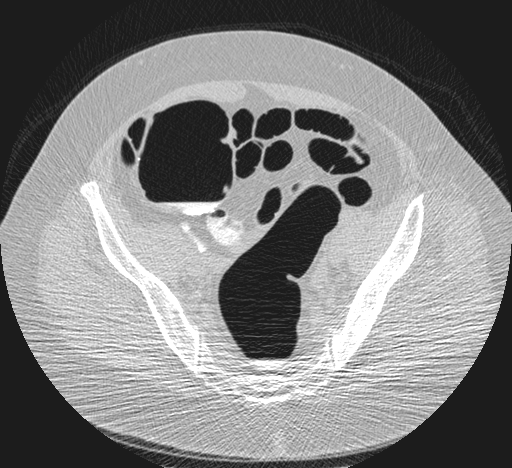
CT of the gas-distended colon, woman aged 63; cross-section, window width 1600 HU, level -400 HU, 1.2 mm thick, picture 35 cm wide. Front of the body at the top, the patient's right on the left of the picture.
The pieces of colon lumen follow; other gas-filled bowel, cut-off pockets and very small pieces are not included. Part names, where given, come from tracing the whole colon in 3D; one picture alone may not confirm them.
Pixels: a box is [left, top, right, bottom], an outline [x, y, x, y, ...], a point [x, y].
Position: supine (face up), as the fluid layers on the posterior side.
The slice lies about 8 cm below the iliac crests. The open lumen of the colon shows in 4 places.
Colonic loop, on the patient's right, at [122, 140, 133, 163]: 0.8 cm wide, gas only. Colonic loop, on the patient's right, at [128, 118, 144, 148]: 0.9 cm wide, gas only. Colonic loop, on the patient's right, at [139, 101, 231, 214]: 5.9 cm wide, fluid fills about 10%, contrast-tagged, about 420 HU, up to 10 mm deep, fluid at [151, 200, 219, 214]. Colonic loop, near the midline, at outline [315, 186, 327, 188, 337, 198, 337, 221, 323, 235, 304, 272, 298, 277, 288, 272, 285, 275, 299, 290, 299, 312, 292, 314, 299, 315, 292, 331, 295, 342, 288, 343, 294, 345, 290, 354, 280, 366, 259, 367, 250, 363, 251, 357, 239, 346, 244, 344, 237, 343, 226, 323, 219, 301, 220, 283, 231, 266, 263, 238, 294, 201]: 5.0 cm wide, a little fluid, contrast-tagged, about 460 HU, up to 8 mm deep, fluid at [249, 357, 286, 368].
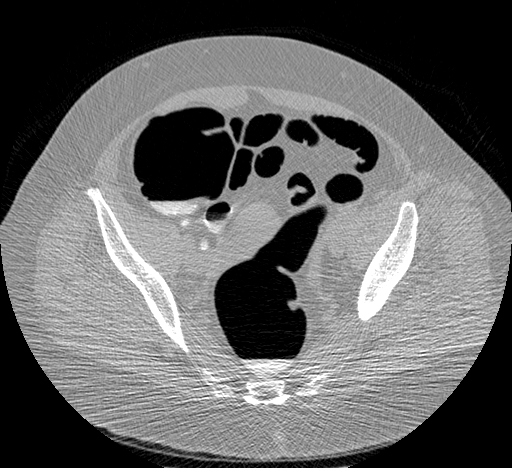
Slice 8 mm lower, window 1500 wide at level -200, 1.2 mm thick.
The open lumen of the colon shows in 2 places.
Colonic loop, on the patient's right, at [134, 108, 233, 215]: 5.3 cm wide, fluid fills about 10%, tagged (310 HU), up to 13 mm deep, fluid at [148, 197, 199, 215]. Colonic loop, near the midline, at outline [319, 207, 323, 217, 299, 267, 292, 271, 280, 264, 274, 266, 294, 285, 295, 297, 286, 300, 288, 309, 300, 309, 305, 318, 298, 352, 285, 356, 297, 361, 286, 371, 260, 376, 238, 360, 239, 355, 221, 325, 215, 302, 218, 281, 232, 267, 253, 259, 288, 220]: 4.9 cm wide, 10% of it is fluid, tagged (390 HU), up to 14 mm deep, fluid at [238, 357, 297, 376].
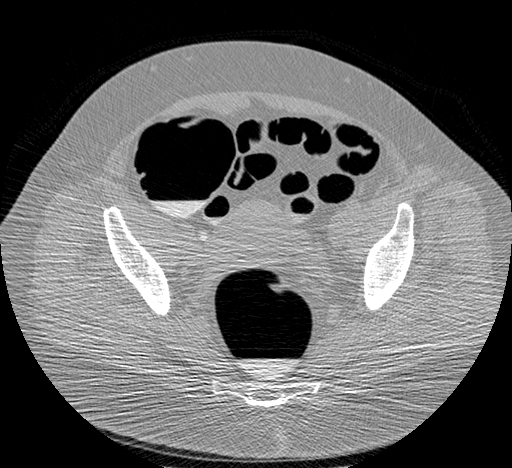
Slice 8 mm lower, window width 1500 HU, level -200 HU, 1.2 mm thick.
2 separate pieces of colon lumen.
Colonic loop, on the patient's right, at [135, 118, 234, 218]: 5.2 cm wide, 10% of it is fluid, tagged bright, near 330 HU, up to 14 mm deep, fluid at [150, 199, 205, 218]. Colonic loop, near the midline, at [215, 270, 311, 379]: 5.2 cm wide, fluid fills about 15%, tagged bright, near 290 HU, up to 16 mm deep, fluid at [235, 356, 303, 379].